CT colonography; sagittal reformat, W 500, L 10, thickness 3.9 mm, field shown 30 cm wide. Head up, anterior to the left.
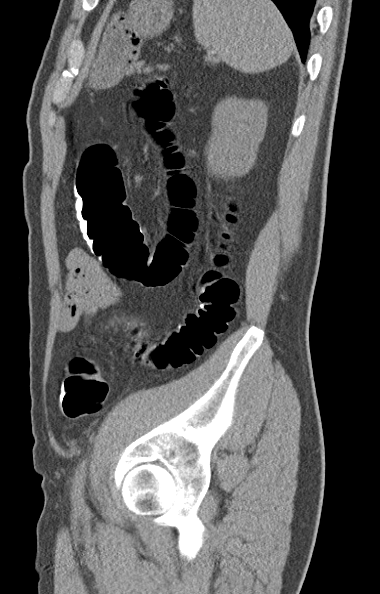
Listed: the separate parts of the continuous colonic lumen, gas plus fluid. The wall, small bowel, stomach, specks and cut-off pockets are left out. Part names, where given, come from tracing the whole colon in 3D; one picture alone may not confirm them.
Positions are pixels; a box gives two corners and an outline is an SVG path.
Patient prone (face down): fluid settles along the front wall.
The plane lies 9 cm left of the midline. Colon lumen: 10 pieces.
Sigmoid colon at x1=60 y1=378 x2=106 y2=416: 2.5 cm wide, under 5% fluid, tagged bright, near 560 HU, up to 6 mm deep, fluid at x1=60 y1=392 x2=67 y2=400. Sigmoid colon at x1=72 y1=359 x2=91 y2=372: 0.9 cm wide, filled with gas. Transverse colon at outline M95 145L107 147L114 158L115 162L104 168H116L120 174L124 192L120 204L128 209L142 237L141 244L147 249L146 269H150L164 241L185 251L184 262L177 263L180 269L167 282L148 285L118 274L99 259L104 254L92 251L84 238L74 187L83 157Z: 3.9 cm wide, 5% of it is fluid, tagged bright, near 860 HU, fluid at x1=74 y1=187 x2=94 y2=251. Splenic flexure running into the transverse colon at x1=139 y1=84 x2=173 y2=120: 1.9 cm wide, gas only. Descending colon near the sigmoid colon at outline M223 280L232 281L238 292L235 300L227 305L233 314L224 322L225 328L218 332L213 329L211 333L215 338L214 342L209 346L201 342V351L198 353L188 345L186 347L194 357L191 361L174 366L167 359L162 366L157 365L155 351L188 325L189 316L199 319V310L209 311L207 307L214 303L200 297L207 288Z: 1.9 cm wide, gas only. Transverse colon at x1=168 y1=156 x2=180 y2=167: 0.9 cm wide, filled with gas. Transverse colon at x1=169 y1=175 x2=194 y2=197: 1.6 cm wide, gas only. Transverse colon at x1=170 y1=209 x2=195 y2=241: 1.5 cm wide, no fluid. Transverse colon at x1=173 y1=199 x2=192 y2=206: 0.6 cm wide, filled with gas. Descending colon at x1=204 y1=271 x2=218 y2=280: 0.6 cm wide, no fluid.